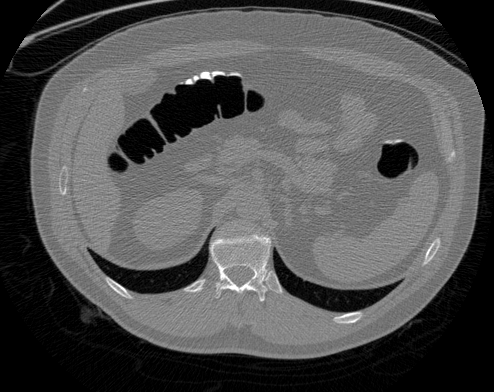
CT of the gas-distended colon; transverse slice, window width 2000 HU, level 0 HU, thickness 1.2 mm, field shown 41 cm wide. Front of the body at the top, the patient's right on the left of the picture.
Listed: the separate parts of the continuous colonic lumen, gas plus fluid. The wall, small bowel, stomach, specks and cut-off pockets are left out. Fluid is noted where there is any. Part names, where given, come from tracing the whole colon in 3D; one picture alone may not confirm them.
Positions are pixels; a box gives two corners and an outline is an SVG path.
Position: prone (face down), as the fluid layers on the anterior side.
Height: about 13 cm above the top of the iliac crests. The open lumen of the colon shows in 5 places.
1. Right colic (hepatic) flexure, on the patient's right: x1=109 y1=154 x2=126 y2=170; 1.1 cm wide.
2. Right colic (hepatic) flexure, on the patient's right: outline M141 119L149 122L163 140L164 144L161 147L162 150L158 152L151 147L150 150L153 155L148 157L143 154V162L138 163L123 151L118 139Z; 2.4 cm wide.
3. Transverse colon running into the right colic (hepatic) flexure, on the patient's right: outline M204 71L239 74L242 112L223 117L221 105L217 103L218 117L214 113L211 121L191 127L183 136L174 133L175 140L168 141L151 110L161 103L165 94L175 95V88L181 82Z; 3.6 cm wide; 10% of it is fluid, tagged (850 HU), fluid at x1=181 y1=71 x2=239 y2=85.
4. Transverse colon, near the midline: x1=247 y1=91 x2=262 y2=110; 1.3 cm wide.
5. Descending colon, on the patient's left: x1=378 y1=139 x2=417 y2=177; 2.3 cm wide; fluid fills about 10%, contrast-tagged, about 340 HU, up to 6 mm deep, fluid at x1=387 y1=139 x2=402 y2=145.